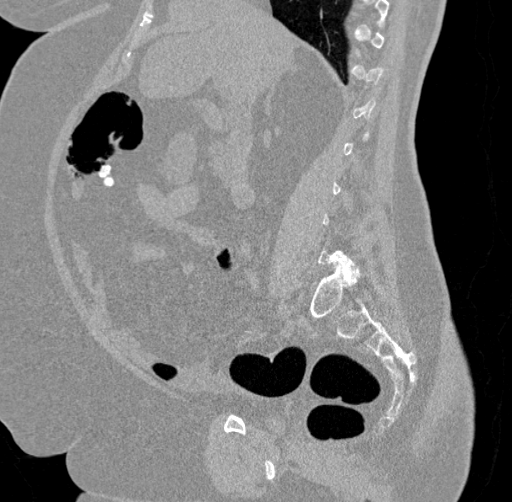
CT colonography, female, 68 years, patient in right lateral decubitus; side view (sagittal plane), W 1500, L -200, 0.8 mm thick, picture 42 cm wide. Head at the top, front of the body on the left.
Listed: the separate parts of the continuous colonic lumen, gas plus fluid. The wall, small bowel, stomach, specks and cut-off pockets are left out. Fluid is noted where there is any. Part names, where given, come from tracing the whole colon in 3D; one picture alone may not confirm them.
Positions are pixels; a box gives two corners and an outline is an SVG path.
The plane lies 3 cm right of the midline. The open lumen of the colon shows in 4 places.
1. Transverse colon running into the hepatic flexure: outline M110 92L127 96L124 102L127 106L135 102L141 113L142 133L134 148H121L120 141L124 135L115 137L114 129L107 135L111 154H107V158L97 156L93 161L110 166L106 176L112 178L113 184L105 185L96 170H79L75 163H69L67 156H70L69 149L73 147L75 129L99 97Z; 2.9 cm wide; 5% of it is fluid, tagged (580 HU), fluid at x1=97 y1=165 x2=113 y2=185.
2. Sigmoid colon: x1=230 y1=347 x2=305 y2=396; 3.0 cm wide.
3. Rectum: x1=308 y1=405 x2=363 y2=438; 2.6 cm wide.
4. Rectosigmoid region: x1=311 y1=356 x2=379 y2=404; 3.3 cm wide.